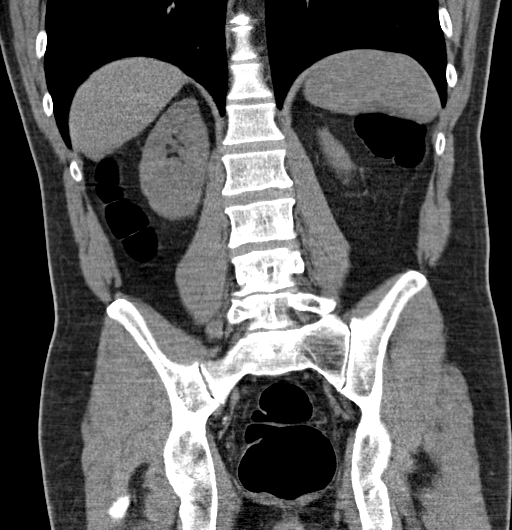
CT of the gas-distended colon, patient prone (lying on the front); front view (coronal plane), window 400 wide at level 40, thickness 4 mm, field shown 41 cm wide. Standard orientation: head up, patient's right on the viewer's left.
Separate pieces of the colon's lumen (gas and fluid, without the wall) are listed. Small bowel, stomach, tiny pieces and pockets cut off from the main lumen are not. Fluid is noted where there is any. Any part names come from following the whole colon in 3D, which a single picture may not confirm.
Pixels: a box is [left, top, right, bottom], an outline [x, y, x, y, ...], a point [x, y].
7 separate pieces of colon lumen.
Hepatic flexure running into the ascending colon, on the patient's right, at [98, 164, 114, 183]: 1.3 cm wide. Ascending colon near the hepatic flexure, on the patient's right, at [99, 186, 120, 201]: 1.1 cm wide. Ascending colon near the hepatic flexure, on the patient's right, at outline [122, 201, 126, 202, 132, 209, 139, 212, 144, 219, 145, 224, 144, 226, 120, 237, 112, 227, 108, 219, 107, 211, 108, 206]: 2.2 cm wide. Ascending colon, on the patient's right, at [125, 230, 152, 256]: 1.8 cm wide. Rectum, near the midline, at [239, 425, 334, 497]: 5.3 cm wide. Rectum, near the midline, at [261, 384, 310, 421]: 2.9 cm wide. Descending colon, on the patient's left, at [356, 115, 422, 165]: 2.9 cm wide.